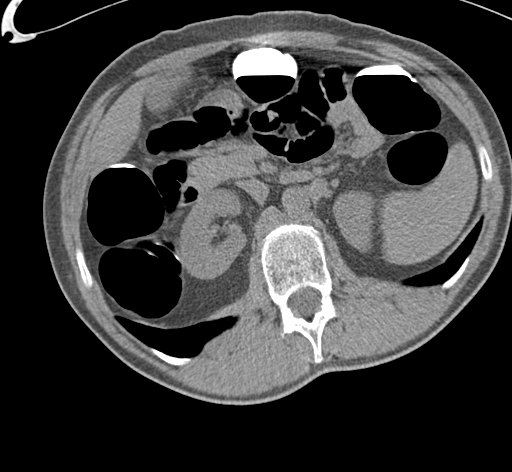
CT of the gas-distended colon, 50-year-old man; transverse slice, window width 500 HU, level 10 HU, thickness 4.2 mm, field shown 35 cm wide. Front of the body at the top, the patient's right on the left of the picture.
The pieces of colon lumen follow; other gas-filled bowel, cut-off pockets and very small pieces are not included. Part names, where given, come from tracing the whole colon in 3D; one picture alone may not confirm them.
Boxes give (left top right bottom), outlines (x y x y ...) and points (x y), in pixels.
Position: prone, as the fluid layers on the front side.
Level: about 8 cm above the iliac crests. Colon lumen: 6 pieces.
1. Hepatic flexure, on the patient's right: (88 164 162 244); 4.6 cm wide; a little fluid, tagged bright, near 800 HU, up to 3 mm deep, fluid at (111 164 132 168).
2. Ascending colon near the hepatic flexure, on the patient's right: (100 250 179 316); 3.7 cm wide; gas only.
3. Ascending colon, on the patient's right: (154 247 178 268); 0.6 cm wide; no fluid.
4. Transverse colon, near the midline: (236 48 294 101); 3.5 cm wide; about 60% fluid, tagged (990 HU), up to 21 mm deep, fluid at (236 48 294 78).
5. Transverse colon, on the patient's left: (354 65 438 132); 3.8 cm wide; about 10% fluid, contrast-tagged, about 850 HU, up to 10 mm deep, fluid at (358 65 409 78).
6. Descending colon, on the patient's left: (389 134 445 183); 3.0 cm wide; gas only.